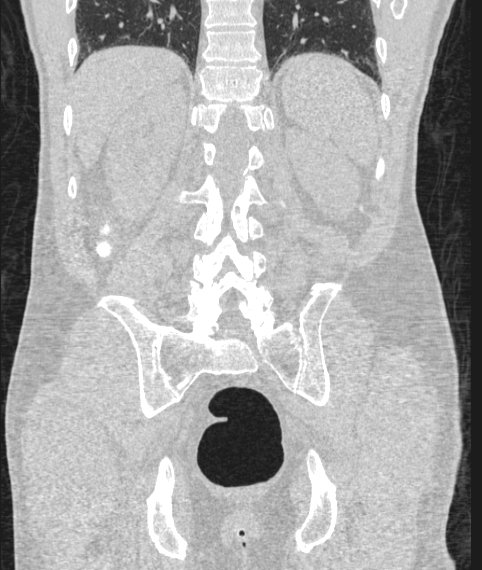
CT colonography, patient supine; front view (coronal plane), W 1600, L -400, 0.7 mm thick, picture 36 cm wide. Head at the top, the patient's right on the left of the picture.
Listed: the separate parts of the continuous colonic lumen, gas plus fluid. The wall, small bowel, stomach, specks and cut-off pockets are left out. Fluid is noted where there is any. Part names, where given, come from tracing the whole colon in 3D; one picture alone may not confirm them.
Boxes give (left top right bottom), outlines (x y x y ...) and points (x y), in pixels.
2 separate pieces of colon lumen.
Ascending colon, on the patient's right, at (97 242 109 255): 0.9 cm wide, filled with fluid, tagged bright, near 780 HU. Rectum, near the midline, at (198 388 282 486): 5.1 cm wide.